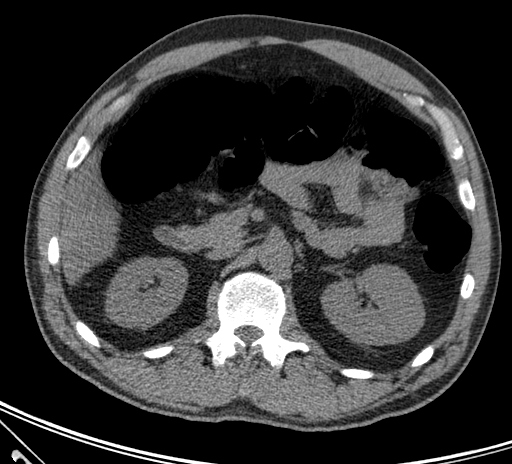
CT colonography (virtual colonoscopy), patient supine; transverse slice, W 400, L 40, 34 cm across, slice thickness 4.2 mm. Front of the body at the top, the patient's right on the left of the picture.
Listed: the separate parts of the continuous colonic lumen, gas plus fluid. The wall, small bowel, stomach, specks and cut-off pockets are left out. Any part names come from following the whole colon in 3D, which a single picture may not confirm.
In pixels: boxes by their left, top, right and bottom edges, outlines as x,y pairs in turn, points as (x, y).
Level: about 12 cm above the top of the iliac crests. Colon lumen: 4 pieces.
Transverse colon running into the hepatic flexure, on the patient's right, at outline (203,77,212,79,217,95,219,79,233,83,235,98,237,85,245,98,251,85,259,97,262,89,266,93,255,130,247,133,241,126,241,139,228,137,231,146,221,147,217,139,216,152,208,140,205,148,197,146,208,160,190,178,173,173,171,185,136,200,115,194,104,175,107,152,112,149,131,164,115,142,117,135,172,85,194,79,199,89): 4.7 cm wide, no fluid. Transverse colon, on the patient's left, at outline (382,113,389,118,378,136,380,140,389,133,392,121,397,119,407,121,424,134,426,146,434,143,437,154,431,167,441,162,435,174,416,176,408,181,402,174,395,175,384,164,367,164,374,150,368,121,372,115,378,117): 3.0 cm wide, gas only. Descending colon, on the patient's left, at outline (430,196,444,200,459,222,469,229,466,249,455,261,448,254,440,256,430,248,439,239,435,234,430,233,422,241,416,233,418,208,422,201): 2.4 cm wide, no fluid. Descending colon, on the patient's left, at (l=427, t=256, r=443, b=271): 0.7 cm wide, gas-filled, no fluid.